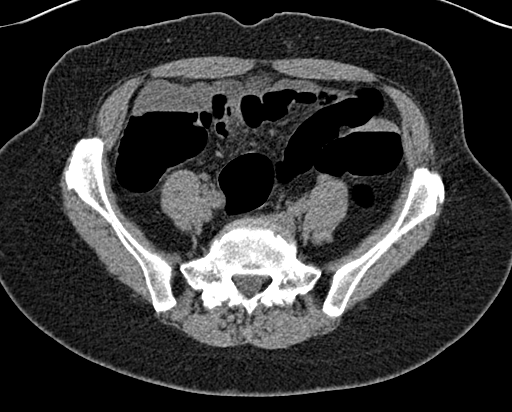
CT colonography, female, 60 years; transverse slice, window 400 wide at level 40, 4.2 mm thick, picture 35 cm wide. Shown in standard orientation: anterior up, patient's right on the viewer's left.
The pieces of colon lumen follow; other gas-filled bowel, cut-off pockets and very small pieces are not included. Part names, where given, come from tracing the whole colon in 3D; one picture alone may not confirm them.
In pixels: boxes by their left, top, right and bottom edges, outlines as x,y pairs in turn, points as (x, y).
Position: prone, as the fluid layers on the front side.
The slice lies about 2 cm below the iliac crests. The open lumen of the colon shows in 3 places.
| Part | Side | Place | Width | Content |
| --- | --- | --- | --- | --- |
| loop of colon | on the patient's right | outline (159,92,174,93,181,98,188,108,184,113,195,115,190,120,191,126,205,132,203,142,197,152,165,165,150,188,133,189,122,182,118,172,122,141,131,117,142,118,147,114,137,112,139,99) | 3.9 cm | about 15% fluid, not tagged, about 30 HU, up to 15 mm deep, fluid at (l=137, t=92, r=188, b=113) |
| loop of colon | near the midline | (l=220, t=154, r=270, b=211) | 3.3 cm | filled with gas |
| loop of colon | on the patient's left | (l=316, t=122, r=400, b=174) | 3.0 cm | about 10% fluid, untagged (70 HU), up to 9 mm deep, fluid at (l=368, t=122, r=399, b=134) |